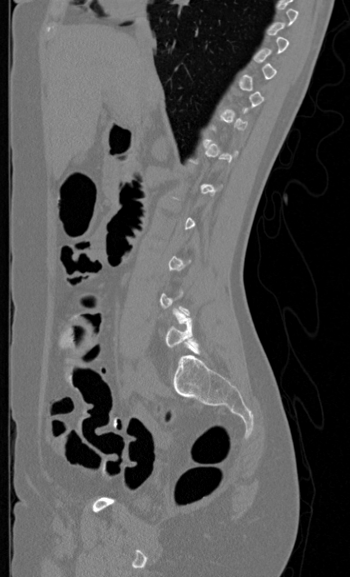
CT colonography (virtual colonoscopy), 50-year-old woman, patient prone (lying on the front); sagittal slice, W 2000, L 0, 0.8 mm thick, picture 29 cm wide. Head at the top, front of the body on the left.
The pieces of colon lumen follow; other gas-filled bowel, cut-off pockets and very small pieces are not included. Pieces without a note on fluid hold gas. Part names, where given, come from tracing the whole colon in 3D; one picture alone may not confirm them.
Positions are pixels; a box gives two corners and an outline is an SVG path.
The plane lies 3 cm right of the midline. 6 separate pieces of colon lumen.
Colon at x1=58 y1=323 x2=82 y2=350: 1.5 cm wide, fluid fills about 85%, tagged (230 HU), up to 15 mm deep, fluid at x1=58 y1=323 x2=75 y2=350. Colon at x1=60 y1=173 x2=95 y2=235: 2.9 cm wide. Colon at x1=83 y1=299 x2=93 y2=306: 0.6 cm wide. Colon at x1=84 y1=346 x2=98 y2=360: 0.7 cm wide. Colon at x1=175 y1=468 x2=221 y2=504: 2.5 cm wide. Colon at x1=192 y1=427 x2=229 y2=463: 2.7 cm wide.